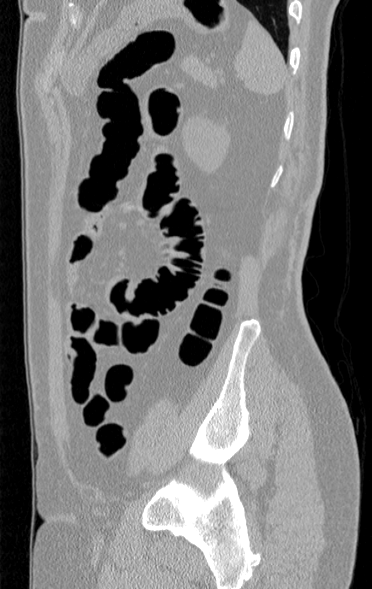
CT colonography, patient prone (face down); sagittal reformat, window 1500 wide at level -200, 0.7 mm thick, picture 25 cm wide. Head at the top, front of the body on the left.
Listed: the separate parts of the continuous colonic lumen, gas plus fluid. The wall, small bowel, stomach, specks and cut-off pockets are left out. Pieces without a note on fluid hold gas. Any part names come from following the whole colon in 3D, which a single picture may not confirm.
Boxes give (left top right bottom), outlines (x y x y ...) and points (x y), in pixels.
The plane lies 8 cm left of the midline. Colon lumen: 6 pieces.
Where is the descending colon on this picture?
(204 289 227 305), 0.9 cm wide; (216 270 229 280), 0.6 cm wide.
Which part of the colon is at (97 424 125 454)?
Sigmoid colon, 1.6 cm wide.
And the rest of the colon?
Splenic flexure running into the transverse colon, outline (152 31 165 31 172 36 170 56 139 75 121 79 137 99 142 129 136 139 138 150 129 160 126 174 115 182 114 197 99 210 88 210 79 203 80 185 90 177 92 160 103 151 107 139 103 128 111 121 102 117 97 107 99 96 113 91 111 87 99 86 100 71 139 35), 2.2 cm wide.
Sigmoid-descending junction, (179 334 211 365), 1.8 cm wide.
Sigmoid-descending junction, (190 305 220 339), 1.8 cm wide.